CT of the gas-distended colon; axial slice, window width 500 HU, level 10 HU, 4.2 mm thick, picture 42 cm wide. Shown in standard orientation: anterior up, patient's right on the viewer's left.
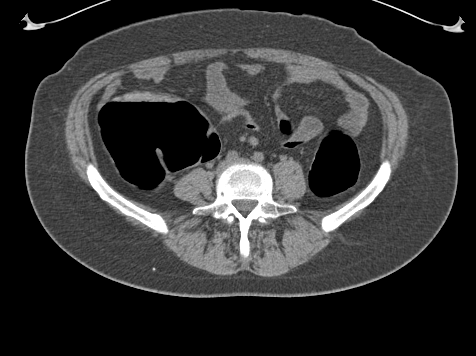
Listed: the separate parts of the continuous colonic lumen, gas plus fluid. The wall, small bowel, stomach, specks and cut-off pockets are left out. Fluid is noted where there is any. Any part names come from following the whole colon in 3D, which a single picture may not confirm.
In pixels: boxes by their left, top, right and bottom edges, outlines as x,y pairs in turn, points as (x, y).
Patient prone: fluid settles along the anterior wall.
Height: about 1 cm below the top of the iliac crests. Colon lumen: 3 pieces.
1. Cecum, on the patient's right: (l=99, t=91, r=206, b=185); 5.3 cm wide; fluid fills about 10%, not tagged, about 40 HU, up to 11 mm deep, fluid at (l=114, t=91, r=181, b=103).
2. Cecum, on the patient's right: outline (214,134,216,135,219,143,218,151,213,157,206,160,202,160,206,148); 1.1 cm wide.
3. Sigmoid-descending junction, on the patient's left: (l=310, t=135, r=358, b=195); 3.9 cm wide.